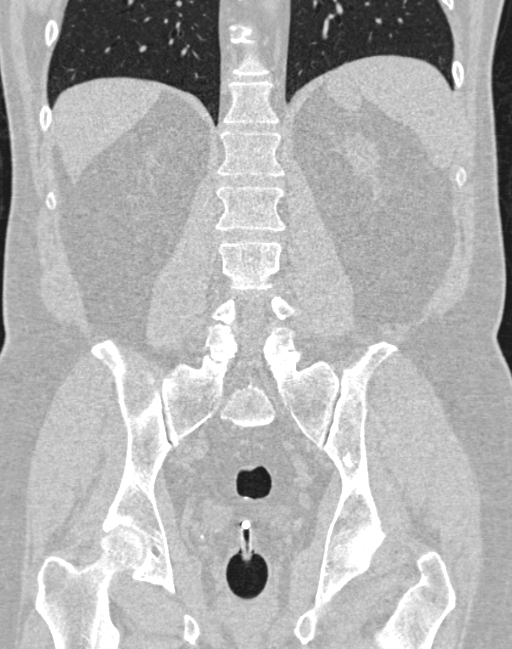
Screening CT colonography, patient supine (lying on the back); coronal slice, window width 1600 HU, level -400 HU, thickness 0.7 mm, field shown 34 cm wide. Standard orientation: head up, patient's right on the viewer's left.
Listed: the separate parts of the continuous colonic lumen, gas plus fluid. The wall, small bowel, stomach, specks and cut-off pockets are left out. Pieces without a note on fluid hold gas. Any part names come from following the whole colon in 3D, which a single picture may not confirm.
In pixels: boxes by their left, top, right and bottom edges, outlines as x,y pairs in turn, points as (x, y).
One piece of colon lumen.
1. Colonic loop, near the midline: (l=237, t=467, r=270, b=497); 1.7 cm wide.